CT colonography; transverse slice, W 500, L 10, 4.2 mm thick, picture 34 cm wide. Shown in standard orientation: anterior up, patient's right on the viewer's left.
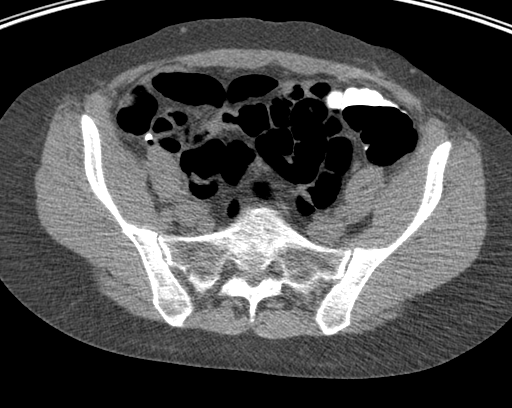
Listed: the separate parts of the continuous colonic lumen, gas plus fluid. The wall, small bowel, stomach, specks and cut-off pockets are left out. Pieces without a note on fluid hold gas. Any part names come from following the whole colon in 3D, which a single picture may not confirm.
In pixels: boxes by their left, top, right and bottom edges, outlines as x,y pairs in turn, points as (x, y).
Position: prone, as the fluid layers on the front side.
The slice lies about 6 cm below the top of the iliac crests. Colon lumen: one piece.
Sigmoid colon near the descending colon, on the patient's left, at outline (349,89,374,91,383,100,393,104,394,109,410,121,409,128,414,132,412,146,391,162,377,162,370,157,368,150,373,147,373,143,363,139,365,129,357,129,345,116,343,95): 2.7 cm wide, fluid fills about 25%, tagged (1100 HU), up to 14 mm deep, fluid at (l=343, t=89, r=395, b=110).